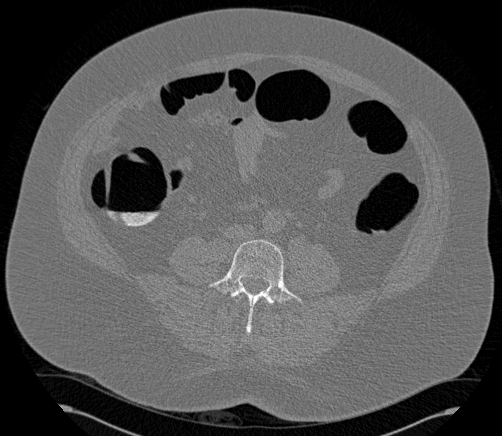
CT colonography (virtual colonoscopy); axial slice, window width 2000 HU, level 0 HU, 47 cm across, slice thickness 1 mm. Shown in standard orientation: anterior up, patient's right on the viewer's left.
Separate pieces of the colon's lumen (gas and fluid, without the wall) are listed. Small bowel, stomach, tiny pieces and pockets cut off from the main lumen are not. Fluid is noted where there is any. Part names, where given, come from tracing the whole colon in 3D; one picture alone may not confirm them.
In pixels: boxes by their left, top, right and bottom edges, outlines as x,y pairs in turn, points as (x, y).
Patient supine (face up): fluid settles along the posterior wall.
Height: about 1 cm above the top of the iliac crests. Colon lumen: 5 pieces.
1. Cecum-ascending junction, on the patient's right: (l=92, t=170, r=105, b=206); 1.3 cm wide.
2. Cecum-ascending junction, on the patient's right: (l=106, t=148, r=166, b=226); 4.8 cm wide; fluid fills about 15%, tagged bright, near 440 HU, up to 18 mm deep, fluid at (l=106, t=208, r=157, b=226).
3. Sigmoid colon, on the patient's left: (l=256, t=70, r=329, b=121); 4.5 cm wide.
4. Sigmoid colon, on the patient's left: (l=348, t=101, r=406, b=153); 3.6 cm wide.
5. Descending colon, on the patient's left: outline (393,173,402,175,415,186,416,202,400,220,386,230,370,227,371,232,367,232,359,229,356,220,361,202,386,176); 3.8 cm wide.
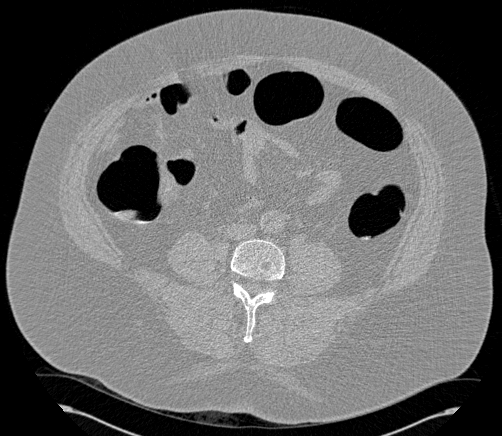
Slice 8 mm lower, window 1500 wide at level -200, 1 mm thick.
The open lumen of the colon shows in 4 places.
1. Cecum, on the patient's right: (l=97, t=146, r=160, b=220); 4.8 cm wide; under 5% fluid, up to 6 mm deep, fluid at (l=113, t=210, r=122, b=215).
2. Sigmoid colon, on the patient's left: (l=254, t=72, r=323, b=124); 4.7 cm wide.
3. Sigmoid colon, on the patient's left: (l=336, t=98, r=402, b=151); 3.9 cm wide.
4. Descending colon near the sigmoid colon, on the patient's left: (l=349, t=186, r=404, b=236); 3.7 cm wide.
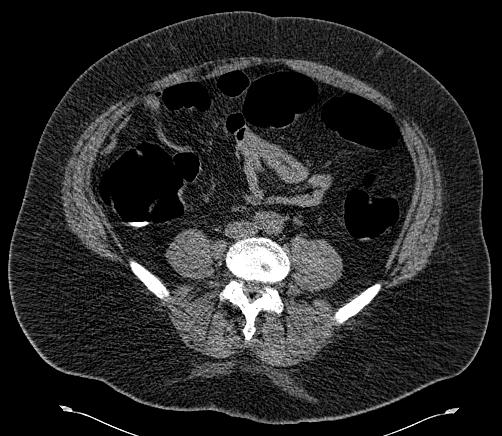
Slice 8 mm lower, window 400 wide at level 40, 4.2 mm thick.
The open lumen of the colon shows in 5 places.
1. Cecum, on the patient's right: (l=101, t=174, r=108, b=201); 0.7 cm wide.
2. Cecum, on the patient's right: (l=111, t=145, r=181, b=220); 4.3 cm wide; gas, with bright residue at its wall.
3. Sigmoid colon, near the midline: (l=245, t=73, r=314, b=126); 4.3 cm wide.
4. Sigmoid colon, on the patient's left: (l=324, t=94, r=396, b=147); 3.9 cm wide.
5. Descending colon near the sigmoid colon, on the patient's left: (l=346, t=191, r=396, b=236); 2.9 cm wide.